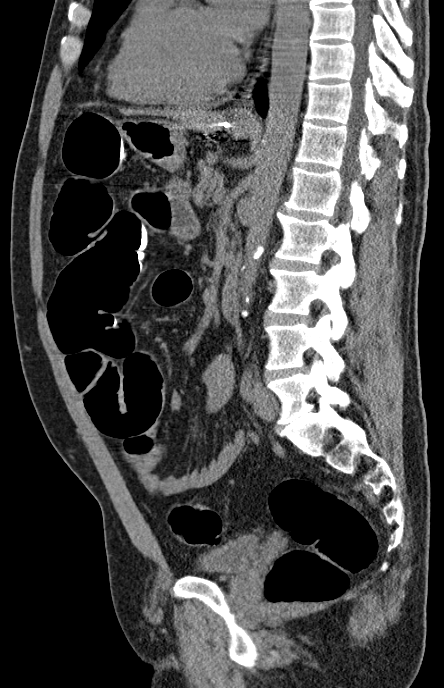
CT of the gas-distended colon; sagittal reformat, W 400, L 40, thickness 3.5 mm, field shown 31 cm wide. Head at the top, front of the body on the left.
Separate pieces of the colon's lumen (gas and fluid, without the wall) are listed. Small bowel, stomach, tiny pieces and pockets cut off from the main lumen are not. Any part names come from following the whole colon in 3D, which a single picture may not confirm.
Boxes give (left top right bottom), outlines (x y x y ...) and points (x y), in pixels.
The fluid lies against the back wall of the bowel, so the patient is supine (face up).
The plane lies 1 cm left of the midline. Colon lumen: 7 pieces.
| Part | Place | Width | Content |
| --- | --- | --- | --- |
| transverse colon | outline (118 213 131 215 144 228 141 267 125 284 119 306 113 310 98 308 95 313 98 317 112 317 111 323 102 327 104 332 127 330 132 336 132 348 119 357 92 345 65 352 52 331 48 304 62 272 105 239) | 4.1 cm | a little fluid, tagged (1060 HU), fluid at (135 227 145 261) |
| transverse colon | (50 182 111 253) | 3.3 cm | no fluid |
| transverse colon | (63 115 124 176) | 3.9 cm | under 5% fluid, contrast-tagged, about 260 HU, up to 5 mm deep, fluid at (118 143 124 158) |
| sigmoid colon | (172 507 190 529) | 0.9 cm | no fluid |
| sigmoid colon | (185 512 220 543) | 1.8 cm | filled with gas |
| rectum | (267 553 346 600) | 3.2 cm | gas-filled, no fluid |
| rectosigmoid region | outline (288 481 300 481 333 496 366 522 376 547 364 567 351 570 347 563 333 559 319 544 323 536 303 543 293 536 292 528 279 524 270 498 276 488) | 3.4 cm | filled with gas |